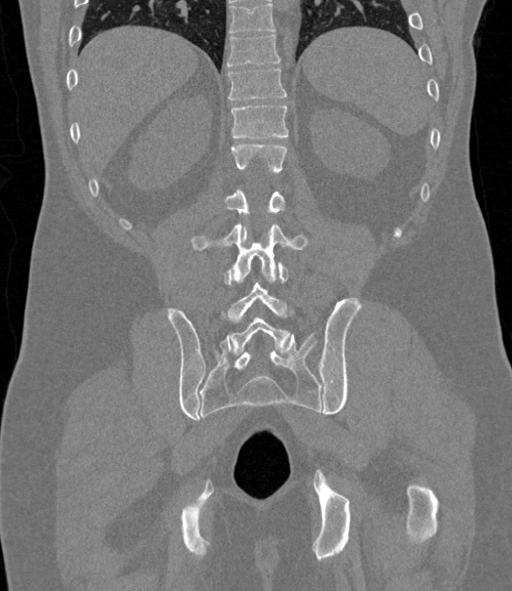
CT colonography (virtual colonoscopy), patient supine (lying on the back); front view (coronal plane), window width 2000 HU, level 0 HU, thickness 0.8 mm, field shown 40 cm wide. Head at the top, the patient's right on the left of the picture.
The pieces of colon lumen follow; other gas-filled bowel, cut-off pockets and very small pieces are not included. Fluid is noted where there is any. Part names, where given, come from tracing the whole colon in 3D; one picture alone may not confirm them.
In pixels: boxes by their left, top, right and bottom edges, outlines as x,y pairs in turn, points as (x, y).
Colon lumen: one piece.
| Part | Side | Place | Width |
| --- | --- | --- | --- |
| rectum | near the midline | (l=234, t=431, r=289, b=498) | 4.0 cm |